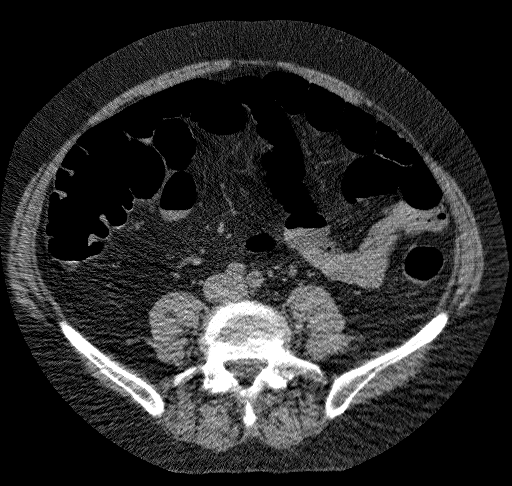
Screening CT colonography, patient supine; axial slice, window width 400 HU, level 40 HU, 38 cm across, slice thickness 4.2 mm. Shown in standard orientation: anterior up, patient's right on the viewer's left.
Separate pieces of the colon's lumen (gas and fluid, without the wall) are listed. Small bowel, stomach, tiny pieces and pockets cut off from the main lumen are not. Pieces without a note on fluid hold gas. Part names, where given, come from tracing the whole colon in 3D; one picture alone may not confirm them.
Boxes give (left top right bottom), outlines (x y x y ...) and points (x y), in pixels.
Level: about 2 cm below the top of the iliac crests. The open lumen of the colon shows in 2 places.
1. Loop of colon, on the patient's right: outline (107 120 118 128 127 143 153 150 161 161 163 174 148 196 137 195 128 184 130 207 121 201 118 204 125 214 124 220 115 224 101 211 96 218 106 235 91 230 85 238 87 249 98 244 98 250 67 263 51 250 52 241 57 240 47 229 52 220 51 197 56 194 59 202 69 197 69 192 56 185 58 173 61 170 68 178 76 175 75 169 63 163 68 154 75 146 90 157 90 149 78 141); 4.0 cm wide; under 5% fluid, up to 4 mm deep, fluid at (63 258 77 263).
2. Loop of colon, on the patient's left: (406 248 441 277); 2.1 cm wide.